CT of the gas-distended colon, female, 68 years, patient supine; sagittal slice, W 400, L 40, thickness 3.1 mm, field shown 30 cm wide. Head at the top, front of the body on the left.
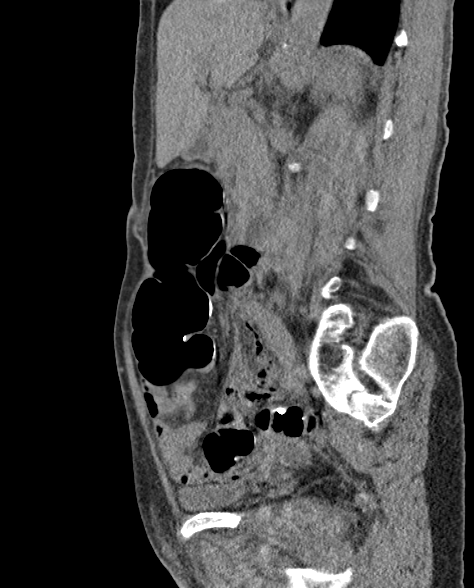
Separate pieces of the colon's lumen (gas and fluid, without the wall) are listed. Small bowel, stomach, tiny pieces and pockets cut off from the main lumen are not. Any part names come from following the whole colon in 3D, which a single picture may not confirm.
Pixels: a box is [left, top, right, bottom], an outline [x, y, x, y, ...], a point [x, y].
The plane lies 3 cm left of the midline. The open lumen of the colon shows in 4 places.
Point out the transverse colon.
[133, 273, 214, 382], 3.6 cm wide, gas, with bright residue at its wall; [149, 170, 220, 264], 4.0 cm wide, gas-filled, no fluid.
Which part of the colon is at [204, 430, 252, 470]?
Sigmoid colon, 1.6 cm wide, gas only.
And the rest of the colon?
Sigmoid colon, outline [292, 407, 295, 407, 299, 411, 300, 429, 298, 435, 292, 435, 287, 431, 287, 428, 285, 426, 282, 426, 279, 429, 275, 428, 277, 414, 287, 414], 1.0 cm wide, gas-filled, no fluid.